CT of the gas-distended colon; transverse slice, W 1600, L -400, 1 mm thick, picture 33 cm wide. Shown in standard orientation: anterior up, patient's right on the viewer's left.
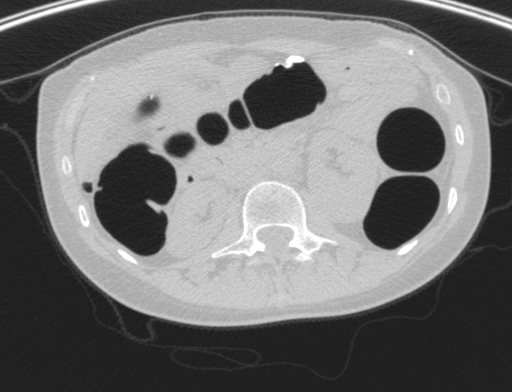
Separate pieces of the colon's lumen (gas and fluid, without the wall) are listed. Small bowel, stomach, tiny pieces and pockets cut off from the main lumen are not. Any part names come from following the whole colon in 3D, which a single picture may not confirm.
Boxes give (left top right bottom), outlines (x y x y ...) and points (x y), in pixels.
The fluid lies against the front wall of the bowel, so the patient is prone (lying on the front).
Level: about 10 cm above the top of the iliac crests. 7 separate pieces of colon lumen.
Right colic (hepatic) flexure running into the ascending colon, on the patient's right, at (95 145 175 254): 3.3 cm wide, gas-filled, no fluid. Transverse colon running into the right colic (hepatic) flexure, on the patient's right, at (166 135 192 156): 1.2 cm wide, no fluid. Transverse colon near the right colic (hepatic) flexure, on the patient's right, at (198 114 227 143): 1.7 cm wide, gas only. Transverse colon, near the midline, at (229 101 248 127): 1.0 cm wide, gas-filled, no fluid. Transverse colon, near the midline, at outline (292 55 303 58 323 85 323 99 304 115 267 128 257 126 244 94 254 82 270 75 279 63): 3.4 cm wide, about 5% fluid, tagged (720 HU), up to 10 mm deep, fluid at (278 55 305 69). Descending colon near the splenic flexure, on the patient's left, at (364 176 438 248): 3.8 cm wide, filled with gas. Transverse colon near the splenic flexure, on the patient's left, at (378 108 444 171): 4.0 cm wide, gas only.